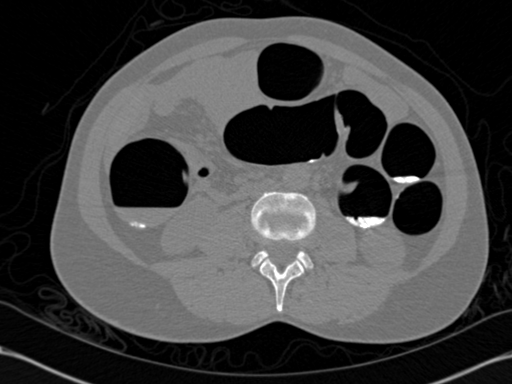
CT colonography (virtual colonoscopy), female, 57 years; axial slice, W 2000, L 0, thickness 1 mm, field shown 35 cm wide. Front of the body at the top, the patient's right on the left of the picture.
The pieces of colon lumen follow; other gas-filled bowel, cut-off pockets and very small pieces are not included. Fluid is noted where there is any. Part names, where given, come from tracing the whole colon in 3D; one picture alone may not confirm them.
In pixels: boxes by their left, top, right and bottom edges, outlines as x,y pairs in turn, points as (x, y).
The fluid lies against the back wall of the bowel, so the patient is supine.
Level: about 3 cm above the top of the iliac crests. The open lumen of the colon shows in 6 places.
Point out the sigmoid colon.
Across the midline, (l=224, t=90, r=386, b=164), 3.8 cm wide; on the patient's left, (l=339, t=165, r=391, b=228), 2.9 cm wide, 15% of it is fluid, tagged (1060 HU), up to 10 mm deep, fluid at (l=344, t=215, r=385, b=228).
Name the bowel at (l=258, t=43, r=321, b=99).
Transverse colon, 3.8 cm wide.
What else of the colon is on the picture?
Ascending colon, on the patient's right, (l=110, t=139, r=187, b=229), 4.9 cm wide, about 20% fluid, up to 17 mm deep, fluid at (l=115, t=205, r=182, b=229).
Transverse colon, on the patient's left, (l=382, t=123, r=434, b=182), 3.5 cm wide, fluid fills about 5%, tagged (1270 HU), up to 5 mm deep, fluid at (l=393, t=175, r=418, b=182).
Descending colon, on the patient's left, (l=393, t=182, r=441, b=234), 3.0 cm wide.